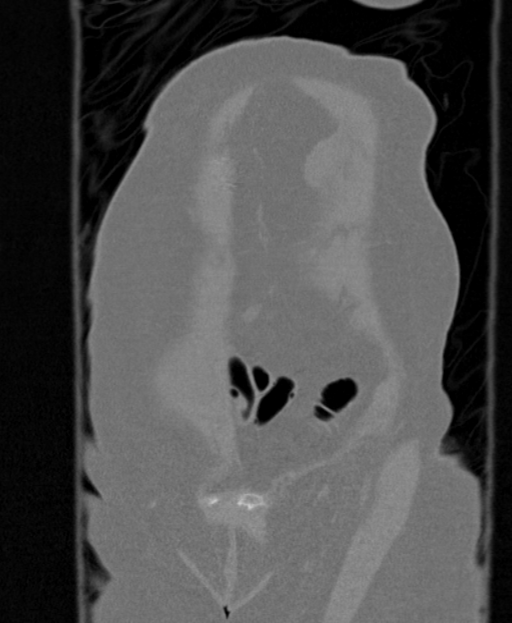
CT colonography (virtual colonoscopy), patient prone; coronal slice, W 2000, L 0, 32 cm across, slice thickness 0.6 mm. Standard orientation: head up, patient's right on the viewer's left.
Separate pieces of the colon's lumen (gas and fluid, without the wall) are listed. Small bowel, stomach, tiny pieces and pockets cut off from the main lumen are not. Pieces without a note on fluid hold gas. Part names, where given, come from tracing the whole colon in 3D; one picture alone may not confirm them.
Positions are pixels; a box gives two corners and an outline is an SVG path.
Colon lumen: one piece.
1. Sigmoid colon, on the patient's left: x1=323 y1=379 x2=355 y2=410; 1.5 cm wide.